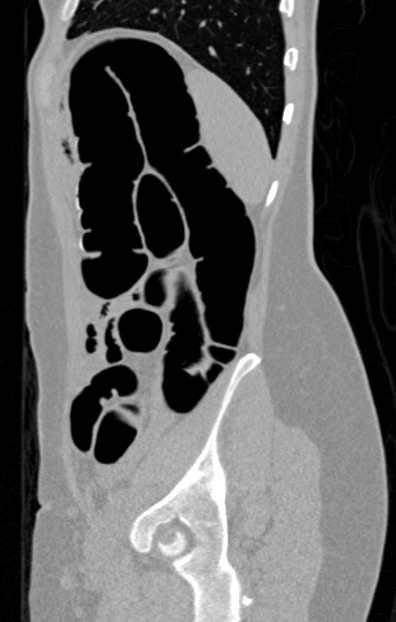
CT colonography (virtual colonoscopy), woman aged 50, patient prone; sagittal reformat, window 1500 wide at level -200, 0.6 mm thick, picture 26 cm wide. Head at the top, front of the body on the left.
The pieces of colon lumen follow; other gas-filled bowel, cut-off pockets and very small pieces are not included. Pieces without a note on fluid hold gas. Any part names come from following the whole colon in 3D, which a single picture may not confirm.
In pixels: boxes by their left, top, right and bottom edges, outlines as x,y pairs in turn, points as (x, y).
The plane lies 9 cm left of the midline. Colon lumen: 7 pieces.
Stretch from the descending colon to the transverse colon at outline (120,39,154,43,178,65,198,126,198,139,182,151,203,147,210,160,205,168,221,175,250,222,253,258,235,345,211,336,197,283,204,256,195,258,190,250,184,208,149,162,131,95,108,64,103,69,124,96,143,157,130,194,141,247,131,250,147,261,137,280,114,297,101,297,86,284,82,262,102,251,87,250,83,243,92,230,81,221,79,185,92,163,80,159,71,74,88,51): 3.8 cm wide, gas, with bright residue at its wall. Sigmoid colon at (l=95, t=413, r=135, b=463): 2.1 cm wide. Sigmoid colon at (l=119, t=309, r=161, b=351): 2.6 cm wide. Sigmoid colon at (l=137, t=175, r=183, b=256): 2.6 cm wide. Sigmoid colon at (l=145, t=271, r=164, b=305): 1.2 cm wide. Junction of the sigmoid and descending colon at outline (182,292,188,292,194,302,202,338,200,356,182,370,191,377,199,374,207,382,207,372,212,366,221,368,213,381,206,383,202,395,187,412,177,412,170,407,163,390,165,357,169,351,166,347,176,334,173,329,175,323,170,318): 2.2 cm wide. Descending colon near the sigmoid colon at (l=210, t=346, r=234, b=362): 0.8 cm wide.